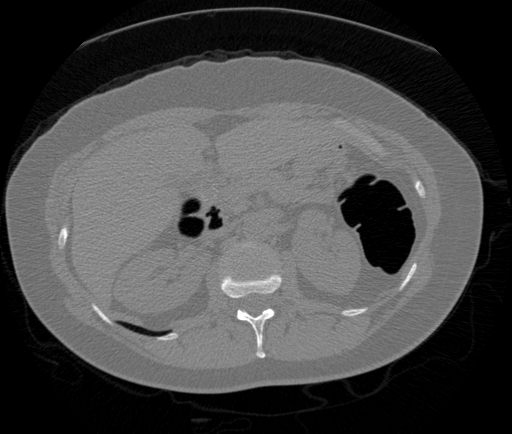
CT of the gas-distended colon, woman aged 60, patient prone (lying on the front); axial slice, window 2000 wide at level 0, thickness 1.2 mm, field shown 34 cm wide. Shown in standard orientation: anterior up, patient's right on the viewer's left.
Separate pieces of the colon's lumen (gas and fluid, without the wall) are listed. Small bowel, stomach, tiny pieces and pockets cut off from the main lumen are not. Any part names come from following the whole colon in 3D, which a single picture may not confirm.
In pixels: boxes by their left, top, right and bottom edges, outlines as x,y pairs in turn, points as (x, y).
Level: about 10 cm above the iliac crests. Colon lumen: 3 pieces.
Right colic (hepatic) flexure, on the patient's right, at (l=179, t=217, r=202, b=235): 1.2 cm wide, gas-filled, no fluid. Right colic (hepatic) flexure, on the patient's right, at (l=183, t=200, r=198, b=213): 0.8 cm wide, gas only. Splenic flexure, on the patient's left, at outline (364,176,374,177,369,186,379,181,390,183,404,201,396,210,407,208,410,212,413,241,406,258,392,273,371,264,357,230,362,224,349,225,342,212,341,205,347,198,339,200,339,197): 3.5 cm wide, gas only.